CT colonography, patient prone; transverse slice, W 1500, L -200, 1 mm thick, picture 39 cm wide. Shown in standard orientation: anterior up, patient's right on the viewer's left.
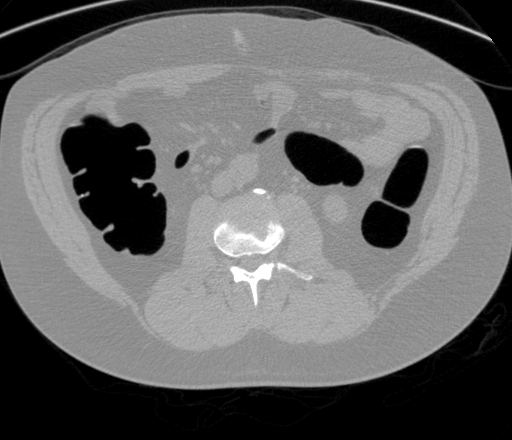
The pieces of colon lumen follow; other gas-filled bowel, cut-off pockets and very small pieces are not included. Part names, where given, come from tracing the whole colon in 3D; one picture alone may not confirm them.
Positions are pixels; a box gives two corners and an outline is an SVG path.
Level: about 6 cm above the iliac crests. Colon lumen: 4 pieces.
1. Colon, on the patient's right: x1=61 y1=116 x2=165 y2=253; 4.0 cm wide; no fluid.
2. Colon, on the patient's left: x1=286 y1=133 x2=362 y2=185; 3.3 cm wide; filled with gas.
3. Colon, on the patient's left: x1=362 y1=202 x2=408 y2=247; 3.1 cm wide; filled with gas.
4. Colon, on the patient's left: x1=383 y1=149 x2=426 y2=206; 2.5 cm wide; no fluid.